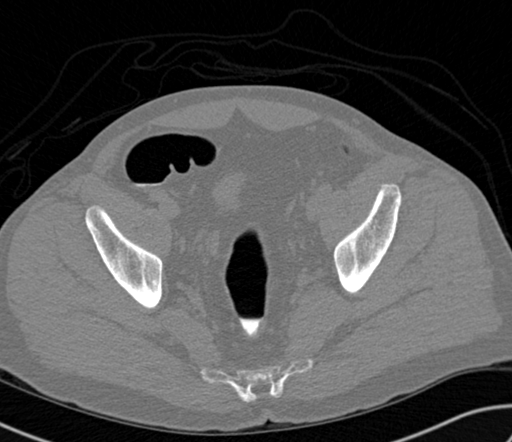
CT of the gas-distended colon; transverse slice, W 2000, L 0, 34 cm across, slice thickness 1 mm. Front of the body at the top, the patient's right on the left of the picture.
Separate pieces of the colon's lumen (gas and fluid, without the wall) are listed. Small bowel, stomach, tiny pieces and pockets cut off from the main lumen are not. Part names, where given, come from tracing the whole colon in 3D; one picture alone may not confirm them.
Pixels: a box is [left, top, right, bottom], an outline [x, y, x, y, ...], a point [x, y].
Patient supine (face up): fluid settles along the back wall.
The slice lies about 10 cm below the iliac crests. Colon lumen: 2 pieces.
1. Sigmoid colon, on the patient's right: outline [170, 134, 198, 137, 207, 141, 214, 148, 212, 159, 206, 164, 197, 164, 190, 156, 188, 168, 183, 172, 178, 171, 170, 162, 169, 172, 158, 184, 147, 187, 135, 185, 126, 167, 132, 149, 144, 140]; 2.8 cm wide; under 5% fluid, tagged bright, near 270 HU, up to 4 mm deep, fluid at [135, 182, 153, 187].
2. Rectum near the sigmoid colon, near the midline: [226, 234, 266, 335]; 2.6 cm wide; about 10% fluid, tagged (960 HU), up to 13 mm deep, fluid at [240, 316, 262, 335].